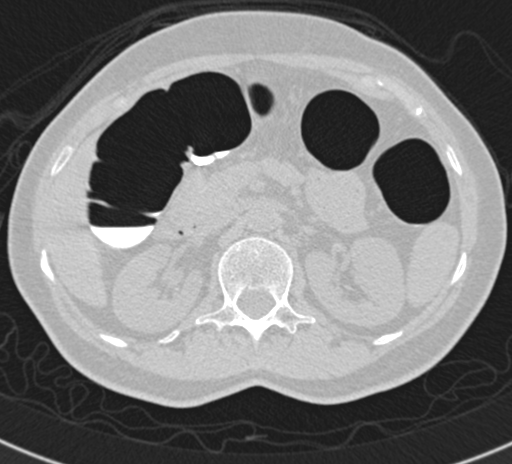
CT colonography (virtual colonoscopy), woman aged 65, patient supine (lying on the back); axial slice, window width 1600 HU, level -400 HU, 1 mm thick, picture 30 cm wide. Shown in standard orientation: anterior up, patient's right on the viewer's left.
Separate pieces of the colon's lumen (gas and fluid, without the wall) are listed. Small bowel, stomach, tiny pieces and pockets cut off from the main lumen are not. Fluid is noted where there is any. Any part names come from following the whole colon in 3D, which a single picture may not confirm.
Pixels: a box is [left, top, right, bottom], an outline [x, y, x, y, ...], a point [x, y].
Height: about 10 cm above the iliac crests. Colon lumen: 4 pieces.
1. Transverse colon running into the right colic (hepatic) flexure, on the patient's right: outline [208, 72, 224, 75, 238, 86, 250, 120, 247, 135, 226, 155, 205, 164, 193, 162, 194, 148, 188, 144, 183, 151, 187, 160, 179, 163, 180, 179, 164, 206, 139, 212, 155, 220, 150, 232, 128, 247, 105, 243, 91, 229, 89, 207, 91, 203, 114, 207, 89, 196, 93, 191, 93, 165, 101, 161, 97, 154, 100, 137, 145, 94, 155, 90, 167, 92, 175, 82]; 4.7 cm wide; fluid fills about 10%, contrast-tagged, about 890 HU, up to 15 mm deep, fluid at [192, 149, 230, 164] and [91, 223, 153, 247].
2. Transverse colon, near the midline: [251, 85, 271, 113]; 1.1 cm wide.
3. Transverse colon, on the patient's left: [302, 91, 378, 169]; 4.2 cm wide.
4. Descending colon, on the patient's left: [374, 139, 448, 222]; 3.8 cm wide.